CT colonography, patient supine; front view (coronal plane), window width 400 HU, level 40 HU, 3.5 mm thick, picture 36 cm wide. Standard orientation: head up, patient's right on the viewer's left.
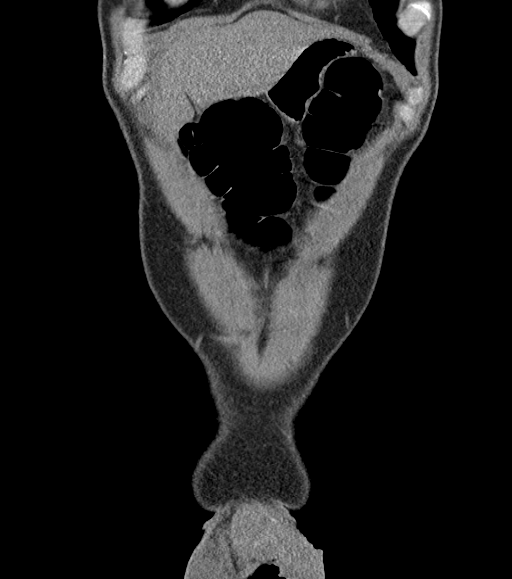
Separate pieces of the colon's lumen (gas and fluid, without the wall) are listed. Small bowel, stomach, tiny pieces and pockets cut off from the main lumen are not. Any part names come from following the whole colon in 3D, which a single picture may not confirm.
Boxes give (left top right bottom), outlines (x y x y ...) and points (x y), in pixels.
Colon lumen: 3 pieces.
Transverse colon running into the hepatic flexure, near the midline, at outline (243 99 260 101 277 116 278 142 268 150 285 148 287 155 283 158 288 160 289 168 278 175 288 173 294 185 287 207 253 216 258 218 252 222 254 225 272 218 285 229 267 240 236 227 225 196 234 185 218 192 209 182 209 176 221 164 216 163 205 174 192 162 191 151 205 143 195 141 193 127 189 126 188 148 180 136 186 125 200 125 207 110 232 102 230 112 234 113): 4.2 cm wide, no fluid. Transverse colon near the left colic (splenic) flexure, on the patient's left, at (304 59 379 150): 3.4 cm wide, no fluid. Transverse colon, on the patient's left, at (306 149 346 181): 2.1 cm wide, filled with gas.